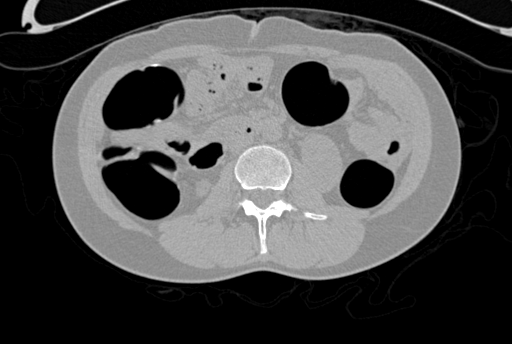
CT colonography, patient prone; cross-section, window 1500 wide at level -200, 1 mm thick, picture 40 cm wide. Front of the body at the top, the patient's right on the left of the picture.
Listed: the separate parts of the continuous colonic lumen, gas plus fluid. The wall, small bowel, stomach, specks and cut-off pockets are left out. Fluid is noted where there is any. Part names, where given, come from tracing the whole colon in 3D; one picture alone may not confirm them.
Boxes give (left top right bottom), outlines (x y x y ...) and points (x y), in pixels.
Height: about 6 cm above the top of the iliac crests. Colon lumen: 5 pieces.
1. Ascending colon, on the patient's right: (102 152 178 218); 3.6 cm wide.
2. Transverse colon, on the patient's right: (103 67 183 129); 4.0 cm wide.
3. Ascending colon, on the patient's right: (103 147 130 158); 0.7 cm wide.
4. Transverse colon, on the patient's left: (282 62 348 125); 4.0 cm wide.
5. Descending colon, on the patient's left: (340 160 393 207); 3.6 cm wide.
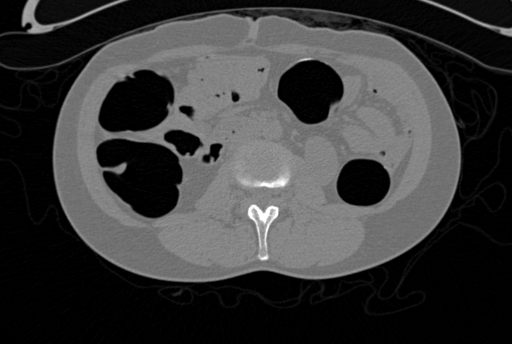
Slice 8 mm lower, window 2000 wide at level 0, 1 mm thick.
Colon lumen: 4 pieces.
1. Ascending colon, on the patient's right: (97 139 181 217); 4.2 cm wide.
2. Transverse colon, on the patient's right: (99 70 173 130); 4.1 cm wide.
3. Transverse colon, on the patient's left: (278 61 342 123); 4.1 cm wide.
4. Descending colon, on the patient's left: (337 160 389 205); 3.5 cm wide.
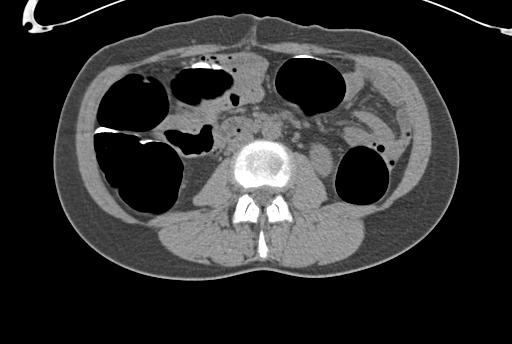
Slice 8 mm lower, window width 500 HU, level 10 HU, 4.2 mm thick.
5 separate pieces of colon lumen.
1. Ascending colon, on the patient's right: outline (102 127 111 129 111 134 133 136 143 146 161 143 172 149 182 167 174 200 141 210 122 197 121 186 107 178 97 156 110 147 108 143 98 149 95 147 97 129); 4.6 cm wide; under 5% fluid, tagged bright, near 780 HU, up to 5 mm deep, fluid at (97 127 112 133).
2. Transverse colon, on the patient's right: (100 75 167 130); 3.7 cm wide.
3. Cecum-ascending junction, on the patient's right: (174 64 226 101); 2.3 cm wide; about 10% fluid, contrast-tagged, about 700 HU, up to 6 mm deep, fluid at (192 64 220 71).
4. Transverse colon, on the patient's left: (277 59 344 111); 3.7 cm wide; gas-filled; some tagged residue lies along the wall.
5. Descending colon, on the patient's left: (336 148 387 203); 3.9 cm wide.